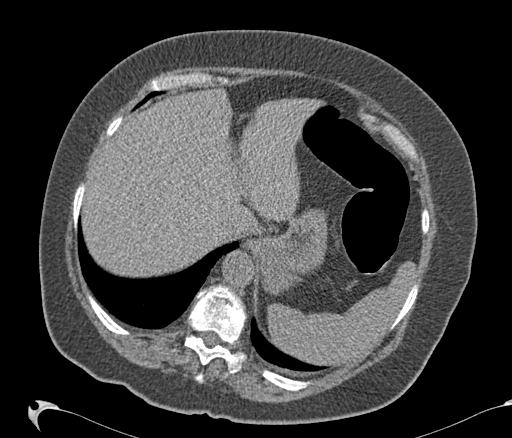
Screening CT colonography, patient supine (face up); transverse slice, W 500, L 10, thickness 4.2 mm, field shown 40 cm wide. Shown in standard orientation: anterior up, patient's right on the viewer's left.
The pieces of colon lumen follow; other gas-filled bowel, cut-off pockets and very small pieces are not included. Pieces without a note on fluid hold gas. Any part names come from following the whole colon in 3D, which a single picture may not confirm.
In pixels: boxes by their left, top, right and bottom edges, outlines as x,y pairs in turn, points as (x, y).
The slice lies about 18 cm above the top of the iliac crests. The open lumen of the colon shows in one place.
Splenic flexure running into the transverse colon, on the patient's left, at outline (326,108,336,111,337,121,352,124,392,156,406,178,408,197,395,247,374,270,364,270,352,259,344,242,343,218,357,194,371,194,376,189,354,184,316,154,305,139,310,120): 4.5 cm wide.
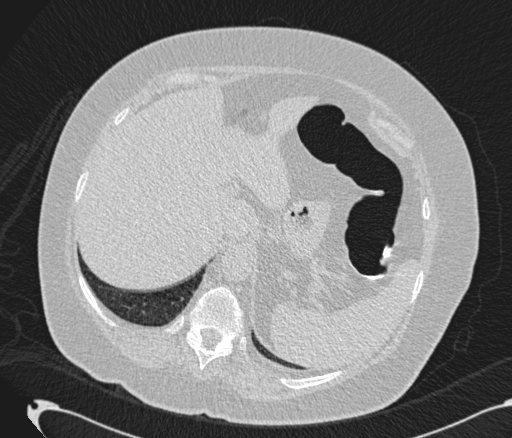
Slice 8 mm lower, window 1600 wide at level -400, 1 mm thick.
Colon lumen: one piece.
Splenic flexure running into the transverse colon, on the patient's left, at outline (325,105,340,109,344,117,340,124,351,124,362,133,395,165,400,175,401,193,391,228,393,242,385,243,378,259,385,268,380,278,366,278,352,263,345,235,355,204,364,197,383,196,384,190,363,187,335,163,317,158,298,132,302,117,314,107): 3.5 cm wide, under 5% fluid, contrast-tagged, about 460 HU, up to 5 mm deep, fluid at (l=364, t=273, r=383, b=279).
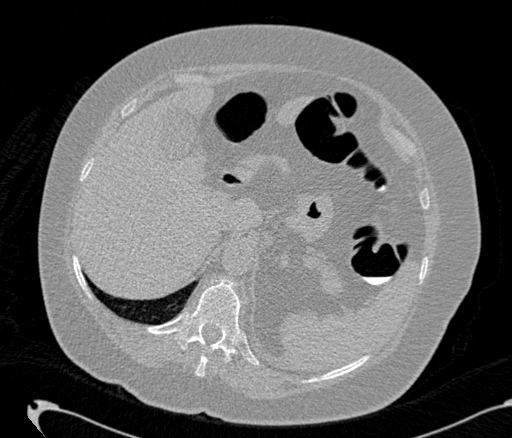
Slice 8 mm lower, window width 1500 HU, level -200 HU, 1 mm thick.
Colon lumen: 8 pieces.
Transverse colon running into the hepatic flexure, near the midline, at (l=216, t=92, r=265, b=141): 3.0 cm wide. Transverse colon near the splenic flexure, on the patient's left, at outline (320,98,327,100,337,113,335,115,330,111,327,115,334,127,331,135,336,137,350,133,356,141,356,147,338,162,327,161,313,154,304,145,296,129,295,123,299,115,307,106): 2.7 cm wide. Transverse colon, on the patient's left, at (l=335, t=93, r=355, b=116): 1.3 cm wide. Splenic flexure running into the transverse colon, on the patient's left, at (l=348, t=153, r=366, b=166): 0.9 cm wide. Descending colon near the splenic flexure, on the patient's left, at outline (369,237,375,237,370,249,374,254,378,252,382,245,388,244,399,264,390,275,390,278,380,283,371,283,364,279,352,264,353,257,362,246,354,247): 2.3 cm wide, fluid fills about 10%, contrast-tagged, about 920 HU, up to 7 mm deep, fluid at (l=363, t=275, r=390, b=283). Splenic flexure, on the patient's left, at (l=354, t=226, r=372, b=238): 0.7 cm wide. Splenic flexure, on the patient's left, at (l=365, t=168, r=380, b=180): 0.8 cm wide. Descending colon, on the patient's left, at (l=397, t=245, r=406, b=259): 0.6 cm wide.